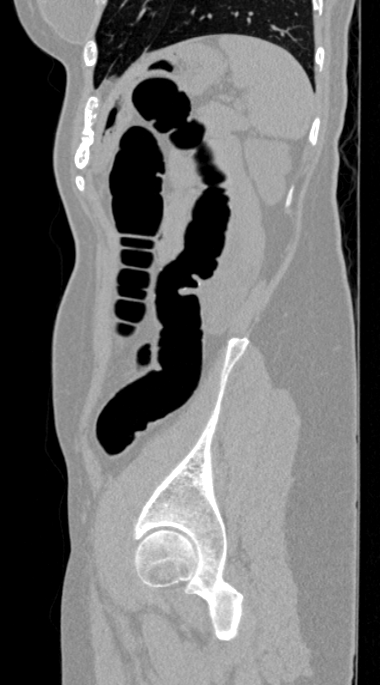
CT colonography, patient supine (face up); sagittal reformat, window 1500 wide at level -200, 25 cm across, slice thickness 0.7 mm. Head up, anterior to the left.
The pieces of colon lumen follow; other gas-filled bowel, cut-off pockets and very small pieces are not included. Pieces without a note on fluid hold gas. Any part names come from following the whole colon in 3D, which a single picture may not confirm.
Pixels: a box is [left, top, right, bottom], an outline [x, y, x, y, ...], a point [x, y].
The plane lies 8 cm left of the midline. 7 separate pieces of colon lumen.
| Part | Place | Width |
| --- | --- | --- |
| stretch from the junction of the sigmoid and descending colon to the splenic flexure | outline [153, 78, 172, 81, 187, 97, 185, 120, 203, 128, 200, 144, 223, 176, 216, 186, 223, 189, 229, 215, 210, 276, 191, 273, 196, 286, 176, 290, 198, 302, 196, 386, 184, 403, 135, 430, 119, 452, 108, 453, 97, 436, 98, 418, 120, 390, 163, 369, 158, 277, 185, 248, 194, 207, 209, 187, 196, 157, 199, 146, 177, 146, 170, 138, 176, 127, 160, 132, 157, 121, 145, 119, 135, 106, 134, 90] | 2.9 cm |
| transverse colon | [110, 126, 164, 235] | 3.3 cm |
| transverse colon | [115, 299, 144, 321] | 1.3 cm |
| transverse colon | [118, 268, 148, 298] | 1.6 cm |
| transverse colon | [118, 323, 133, 334] | 0.7 cm |
| transverse colon | [121, 237, 152, 248] | 0.6 cm |
| transverse colon | [121, 250, 152, 267] | 1.1 cm |